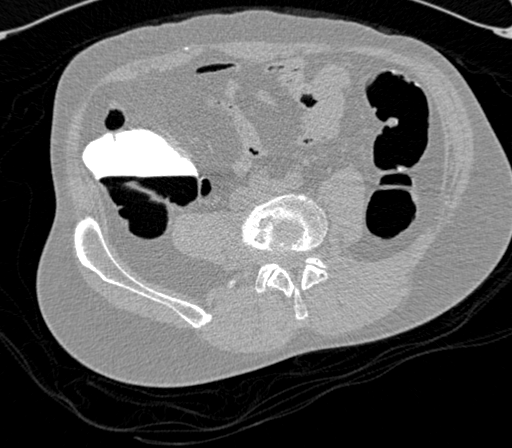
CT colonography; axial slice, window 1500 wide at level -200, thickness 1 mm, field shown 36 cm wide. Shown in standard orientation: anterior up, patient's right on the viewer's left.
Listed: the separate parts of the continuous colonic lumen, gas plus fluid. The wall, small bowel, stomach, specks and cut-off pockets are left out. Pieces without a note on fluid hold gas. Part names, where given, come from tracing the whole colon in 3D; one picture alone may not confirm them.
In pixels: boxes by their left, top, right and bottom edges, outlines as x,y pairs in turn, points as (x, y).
Position: prone, as the fluid layers on the anterior side.
Level: about 2 cm below the top of the iliac crests. 5 separate pieces of colon lumen.
Loop of colon, on the patient's right, at outline (141,129,163,138,189,159,196,171,196,195,183,205,171,201,168,194,164,196,142,185,136,176,116,182,121,189,142,194,148,202,164,207,165,227,153,237,130,230,129,219,119,213,125,206,113,200,109,189,113,187,98,177,98,139,110,132): 3.7 cm wide, about 55% fluid, tagged bright, near 930 HU, up to 36 mm deep, fluid at (l=98, t=129, r=196, b=179). Loop of colon, on the patient's right, at (l=201, t=179, r=210, b=195): 0.6 cm wide. Loop of colon, on the patient's left, at (l=366, t=190, r=415, b=237): 3.1 cm wide. Loop of colon, on the patient's left, at (l=367, t=72, r=427, b=169): 2.8 cm wide, gas, with bright residue at its wall. Loop of colon, on the patient's left, at (l=380, t=174, r=410, b=184): 0.7 cm wide.